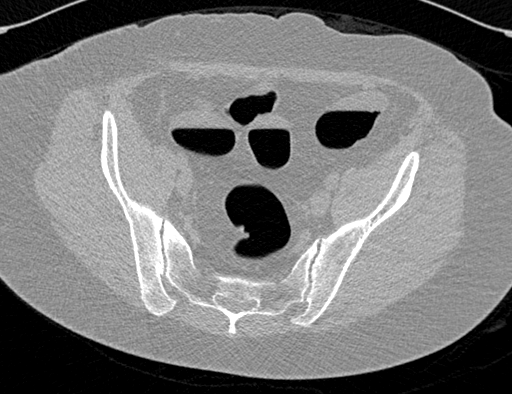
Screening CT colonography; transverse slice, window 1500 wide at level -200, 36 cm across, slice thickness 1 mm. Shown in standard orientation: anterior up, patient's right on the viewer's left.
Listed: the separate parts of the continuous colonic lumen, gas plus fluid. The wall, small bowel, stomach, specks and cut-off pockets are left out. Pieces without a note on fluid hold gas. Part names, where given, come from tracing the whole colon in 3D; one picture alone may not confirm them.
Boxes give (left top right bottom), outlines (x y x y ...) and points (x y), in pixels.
Patient prone (lying on the front): fluid settles along the anterior wall.
The slice lies about 7 cm below the top of the iliac crests. The open lumen of the colon shows in 4 places.
Sigmoid colon, on the patient's right, at (170 107 234 154): 3.1 cm wide, fluid fills about 45%, not tagged, about 30 HU, up to 17 mm deep, fluid at (170 107 230 130). Sigmoid colon, near the midline, at (226 186 289 256): 3.0 cm wide. Sigmoid colon, near the midline, at (249 113 289 167): 2.8 cm wide, 30% of it is fluid, not tagged, about 40 HU, up to 14 mm deep, fluid at (249 113 288 132). Sigmoid colon, on the patient's left, at (316 89 381 147): 3.1 cm wide, 35% of it is fluid, not tagged, about 20 HU, up to 17 mm deep, fluid at (328 89 381 112).